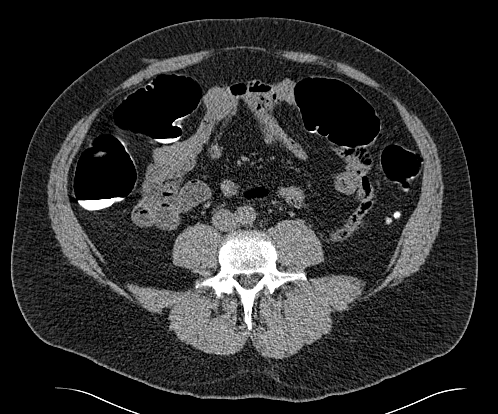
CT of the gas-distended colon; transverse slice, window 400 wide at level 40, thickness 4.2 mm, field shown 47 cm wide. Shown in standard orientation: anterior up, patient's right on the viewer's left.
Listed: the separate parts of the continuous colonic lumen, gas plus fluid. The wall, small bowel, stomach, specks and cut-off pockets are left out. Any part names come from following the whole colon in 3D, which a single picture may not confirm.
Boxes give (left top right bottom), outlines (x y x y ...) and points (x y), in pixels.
The fluid lies against the posterior wall of the bowel, so the patient is supine (lying on the back).
Height: about 1 cm above the iliac crests. 4 separate pieces of colon lumen.
1. Loop of colon, on the patient's right: (75 136 135 209); 4.5 cm wide; 10% of it is fluid, tagged (840 HU), up to 13 mm deep, fluid at (79 196 122 209).
2. Loop of colon, on the patient's right: outline (161 76 189 79 195 86 198 98 189 112 171 122 170 125 179 128 180 133 176 140 167 142 157 140 149 131 131 129 123 116 123 125 116 119 117 112 122 110 129 97 141 89 147 93 148 86 153 91 156 88 155 80); 3.8 cm wide; under 5% fluid, tagged bright, near 840 HU, up to 5 mm deep, fluid at (159 138 173 142).
3. Loop of colon, on the patient's left: (295 79 378 145); 4.5 cm wide; gas-filled, no fluid.
4. Loop of colon, on the patient's left: (382 146 416 179); 2.6 cm wide; gas-filled, no fluid.
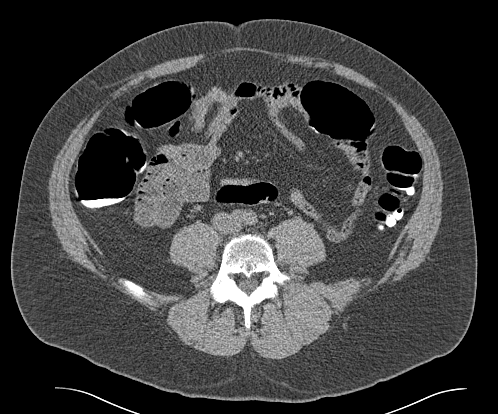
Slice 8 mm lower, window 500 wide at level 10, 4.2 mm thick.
The open lumen of the colon shows in 6 places.
1. Loop of colon, on the patient's right: (76 130 143 206); 4.7 cm wide; 5% of it is fluid, contrast-tagged, about 820 HU, up to 9 mm deep, fluid at (82 197 123 206).
2. Loop of colon, on the patient's right: (133 83 189 126); 3.3 cm wide; gas-filled; some tagged residue lies along the wall.
3. Loop of colon, on the patient's left: (301 82 373 138); 4.4 cm wide; gas-filled, no fluid.
4. Loop of colon, on the patient's left: (379 195 397 209); 1.3 cm wide; gas only.
5. Loop of colon, on the patient's left: (383 147 420 172); 2.0 cm wide; gas-filled, no fluid.
6. Loop of colon, on the patient's left: (388 175 412 186); 1.0 cm wide; gas, with bright residue at its wall.
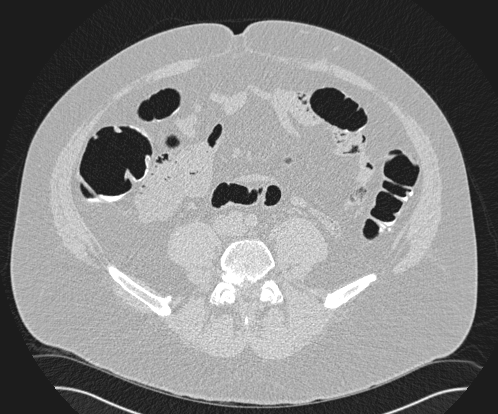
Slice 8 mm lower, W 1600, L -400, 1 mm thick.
The open lumen of the colon shows in 8 places.
1. Loop of colon, on the patient's right: (80 127 151 201); 4.1 cm wide; 5% of it is fluid, tagged bright, near 580 HU, up to 8 mm deep, fluid at (87 193 123 201).
2. Loop of colon, on the patient's right: (138 89 179 120); 2.3 cm wide; no fluid.
3. Loop of colon, on the patient's right: (167 137 178 146); 0.8 cm wide; gas-filled, no fluid.
4. Loop of colon, on the patient's left: outline (325 88 333 88 343 94 344 100 349 98 357 104 355 110 362 109 366 116 365 122 356 129 350 130 332 124 321 117 312 108 310 99 317 90); 2.9 cm wide; filled with gas.
5. Loop of colon, on the patient's left: (363 219 378 238); 1.3 cm wide; filled with gas.
6. Loop of colon, on the patient's left: (371 192 401 220); 1.9 cm wide; gas-filled; some tagged residue lies along the wall.
7. Loop of colon, on the patient's left: outline (384 181 394 185 398 185 406 189 404 192 405 195 401 196 396 193 392 193 383 186); 0.9 cm wide; filled with gas.
8. Loop of colon, on the patient's left: outline (395 150 400 151 400 153 405 156 413 166 418 167 418 172 412 185 396 182 384 173 385 164 398 155 397 153 390 152); 2.3 cm wide; gas-filled, no fluid.